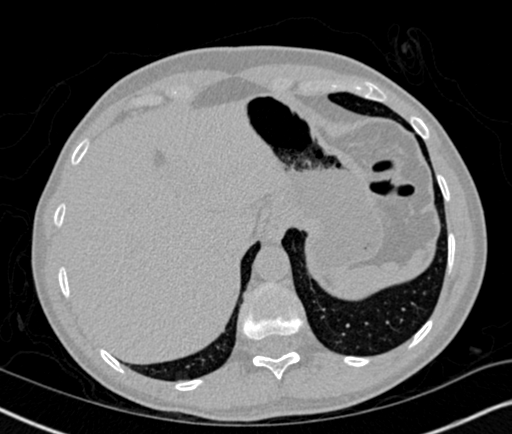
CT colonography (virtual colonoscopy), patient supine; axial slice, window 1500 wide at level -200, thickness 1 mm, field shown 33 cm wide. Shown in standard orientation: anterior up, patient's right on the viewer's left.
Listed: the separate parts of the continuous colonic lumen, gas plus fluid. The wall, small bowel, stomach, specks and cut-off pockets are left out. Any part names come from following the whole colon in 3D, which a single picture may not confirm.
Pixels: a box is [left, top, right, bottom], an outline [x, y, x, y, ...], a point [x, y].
Level: about 16 cm above the iliac crests. Colon lumen: 3 pieces.
1. Loop of colon, on the patient's left: [370, 182, 392, 193]; 0.7 cm wide; gas-filled, no fluid.
2. Loop of colon, on the patient's left: [373, 161, 390, 170]; 0.5 cm wide; filled with gas.
3. Loop of colon, on the patient's left: [398, 185, 413, 195]; 0.6 cm wide; filled with gas.